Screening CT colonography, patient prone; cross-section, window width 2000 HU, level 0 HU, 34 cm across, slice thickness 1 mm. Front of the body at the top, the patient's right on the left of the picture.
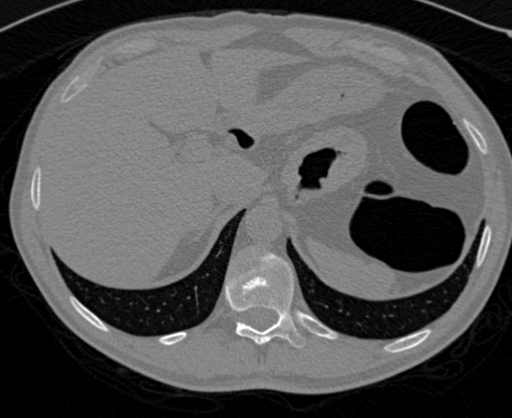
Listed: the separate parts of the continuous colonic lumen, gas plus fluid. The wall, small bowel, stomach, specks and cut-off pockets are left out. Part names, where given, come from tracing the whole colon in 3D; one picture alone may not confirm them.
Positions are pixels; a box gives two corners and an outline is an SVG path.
Height: about 17 cm above the iliac crests. Colon lumen: 3 pieces.
1. Descending colon near the left colic (splenic) flexure, on the patient's left: x1=350 y1=197 x2=464 y2=271; 4.6 cm wide; gas only.
2. Left colic (splenic) flexure, on the patient's left: x1=366 y1=181 x2=391 y2=194; 0.8 cm wide; no fluid.
3. Transverse colon near the left colic (splenic) flexure, on the patient's left: x1=402 y1=101 x2=467 y2=173; 3.4 cm wide; no fluid.
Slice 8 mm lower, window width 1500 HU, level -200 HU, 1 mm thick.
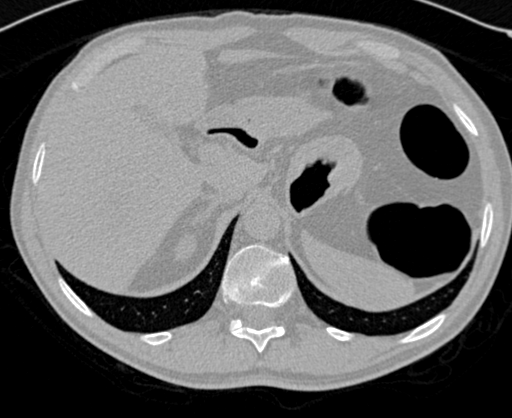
The open lumen of the colon shows in 3 places.
1. Transverse colon, on the patient's left: x1=333 y1=79 x2=362 y2=104; 1.3 cm wide; gas-filled, no fluid.
2. Descending colon, on the patient's left: x1=368 y1=203 x2=470 y2=276; 4.5 cm wide; no fluid.
3. Transverse colon near the left colic (splenic) flexure, on the patient's left: x1=400 y1=105 x2=468 y2=178; 3.6 cm wide; gas-filled, no fluid.
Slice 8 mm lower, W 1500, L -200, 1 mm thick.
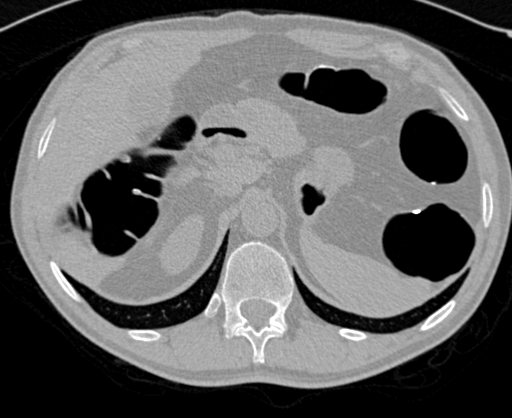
5 separate pieces of colon lumen.
1. Hepatic flexure, on the patient's right: outline M132 156L145 161L150 156L170 158L161 166L164 169H160L161 175L142 173L159 182L158 195L137 187L130 190L133 195L156 203L153 223L139 237L123 229L135 241L122 253L111 255L100 251L93 242V222L81 193L89 177L101 171L110 180L107 166L116 161L129 164Z; 3.1 cm wide; filled with gas.
2. Transverse colon near the hepatic flexure, on the patient's right: outline M183 117H189L194 124V130L190 138L188 140L179 141L178 143L181 147L177 149L158 145L157 142L160 141L165 135H167V133H170L175 130L173 124Z; 1.3 cm wide; gas-filled, no fluid.
3. Transverse colon, on the patient's left: outline M320 65L330 66L335 72L363 71L384 86L386 91L381 102L365 112L340 111L288 92L280 85L286 74L300 73L304 76L302 87L305 90L311 74Z; 2.9 cm wide; no fluid.
4. Descending colon, on the patient's left: x1=383 y1=204 x2=474 y2=280; 4.5 cm wide; filled with gas.
5. Transverse colon near the left colic (splenic) flexure, on the patient's left: x1=400 y1=110 x2=466 y2=182; 3.9 cm wide; filled with gas.